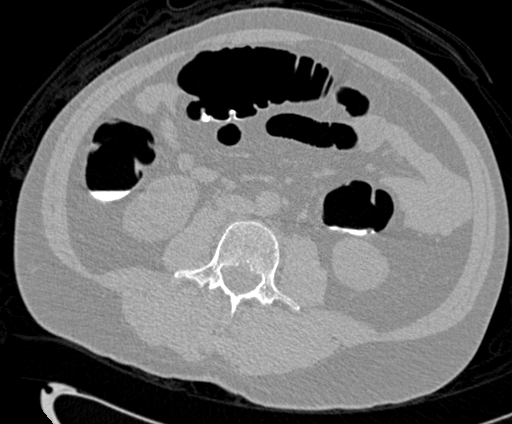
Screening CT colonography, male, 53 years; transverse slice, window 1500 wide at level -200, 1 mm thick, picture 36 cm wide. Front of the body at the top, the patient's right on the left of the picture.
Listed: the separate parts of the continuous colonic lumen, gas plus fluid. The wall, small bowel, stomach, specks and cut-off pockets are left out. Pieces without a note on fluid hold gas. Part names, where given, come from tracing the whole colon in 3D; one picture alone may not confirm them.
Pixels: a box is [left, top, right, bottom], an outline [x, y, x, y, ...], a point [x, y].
Patient supine (face up): fluid settles along the back wall.
Height: about 3 cm above the iliac crests. The open lumen of the colon shows in 3 places.
| Part | Side | Place | Width | Content |
| --- | --- | --- | --- | --- |
| ascending colon | on the patient's right | [86, 122, 154, 201] | 3.3 cm | about 10% fluid, tagged (950 HU), up to 9 mm deep, fluid at [90, 189, 128, 201] |
| transverse colon | across the midline | [178, 46, 327, 121] | 4.2 cm | a little fluid, tagged (830 HU), up to 7 mm deep, fluid at [201, 112, 216, 121] |
| descending colon | on the patient's left | [324, 181, 392, 235] | 3.2 cm | about 10% fluid, contrast-tagged, about 560 HU, up to 8 mm deep, fluid at [329, 225, 374, 235] |